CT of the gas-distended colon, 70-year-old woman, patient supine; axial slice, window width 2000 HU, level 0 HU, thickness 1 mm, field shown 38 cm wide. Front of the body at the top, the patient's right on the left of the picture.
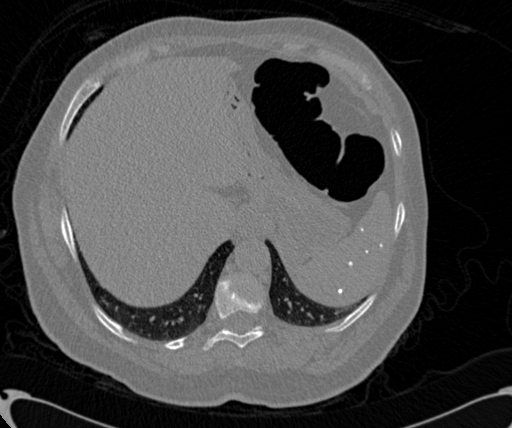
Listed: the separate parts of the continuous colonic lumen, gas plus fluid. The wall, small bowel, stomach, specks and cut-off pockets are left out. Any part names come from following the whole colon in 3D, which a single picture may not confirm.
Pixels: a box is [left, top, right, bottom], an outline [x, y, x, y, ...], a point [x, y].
The slice lies about 17 cm above the top of the iliac crests. One piece of colon lumen.
1. Left colic (splenic) flexure running into the transverse colon, on the patient's left: outline [270, 59, 311, 63, 326, 70, 327, 83, 318, 83, 314, 92, 304, 90, 302, 94, 306, 101, 318, 99, 321, 110, 313, 120, 329, 125, 339, 138, 336, 165, 345, 154, 348, 136, 366, 136, 379, 143, 383, 167, 363, 195, 339, 200, 329, 194, 327, 187, 321, 189, 308, 181, 261, 123, 252, 95, 254, 88, 260, 86, 255, 81, 256, 71]; 3.9 cm wide; gas only.